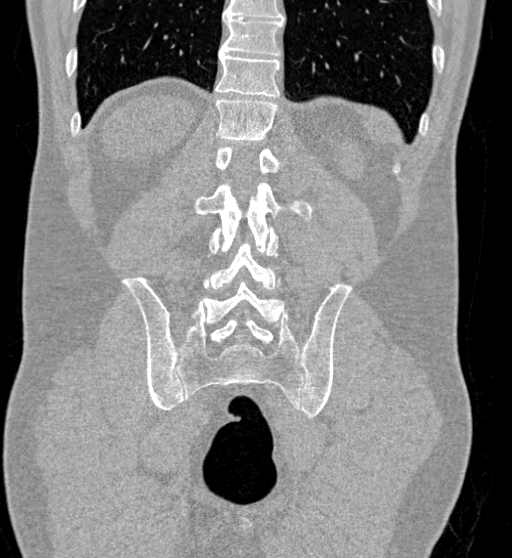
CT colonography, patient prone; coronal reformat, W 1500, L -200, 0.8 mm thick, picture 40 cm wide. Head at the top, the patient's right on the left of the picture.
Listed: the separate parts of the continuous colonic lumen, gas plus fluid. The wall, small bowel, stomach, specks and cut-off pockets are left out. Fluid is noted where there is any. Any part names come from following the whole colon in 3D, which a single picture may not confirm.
Positions are pixels; a box gives two corners and an outline is an SVG path.
The open lumen of the colon shows in one place.
| Part | Side | Place | Width |
| --- | --- | --- | --- |
| rectum near the sigmoid colon | near the midline | x1=203 y1=396 x2=275 y2=504 | 5.2 cm |